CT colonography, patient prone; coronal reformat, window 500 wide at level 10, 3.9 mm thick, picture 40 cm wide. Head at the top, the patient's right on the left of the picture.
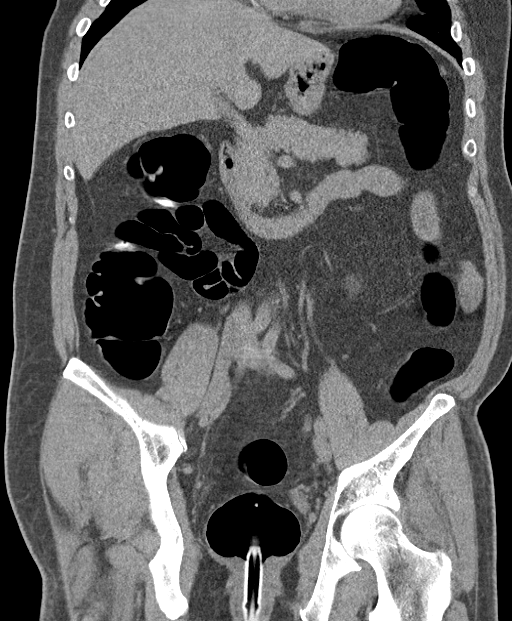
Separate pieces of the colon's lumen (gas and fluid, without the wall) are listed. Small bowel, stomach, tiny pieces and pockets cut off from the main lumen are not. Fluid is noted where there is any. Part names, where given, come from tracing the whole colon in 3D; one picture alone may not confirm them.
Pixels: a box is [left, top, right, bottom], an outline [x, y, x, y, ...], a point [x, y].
The open lumen of the colon shows in 9 places.
1. Ascending colon, on the patient's right: [86, 252, 171, 338]; 4.2 cm wide.
2. Cecum near the ascending colon, on the patient's right: [99, 340, 159, 377]; 2.7 cm wide.
3. Right colic (hepatic) flexure, on the patient's right: [130, 157, 140, 174]; 0.7 cm wide.
4. Right colic (hepatic) flexure, on the patient's right: [140, 135, 209, 201]; 3.4 cm wide; gas-filled; some tagged residue lies along the wall.
5. Rectum, near the midline: [207, 494, 299, 559]; 3.2 cm wide; gas-filled; some tagged residue lies along the wall.
6. Rectosigmoid region, near the midline: [247, 441, 285, 484]; 2.9 cm wide.
7. Descending colon running into the splenic flexure, on the patient's left: outline [380, 36, 422, 48, 446, 88, 446, 126, 434, 157, 422, 167, 412, 164, 402, 138, 400, 130, 407, 124, 399, 119, 392, 96, 393, 88, 399, 84, 397, 79, 390, 85, 367, 90, 344, 88, 335, 81, 342, 47]; 4.2 cm wide.
8. Sigmoid-descending junction, on the patient's left: outline [424, 348, 442, 350, 449, 354, 452, 359, 450, 369, 440, 376, 423, 379, 414, 389, 410, 389, 404, 396, 398, 397, 394, 389, 399, 373, 409, 365, 411, 368, 413, 354]; 2.4 cm wide.
9. Descending colon, on the patient's left: [423, 279, 453, 323]; 2.2 cm wide.